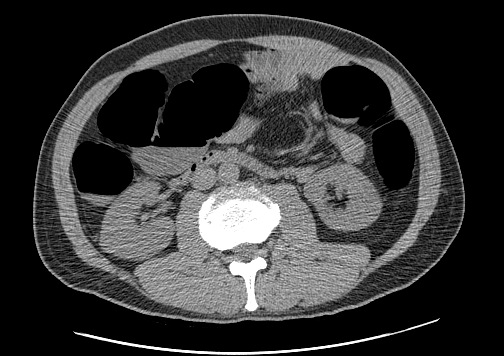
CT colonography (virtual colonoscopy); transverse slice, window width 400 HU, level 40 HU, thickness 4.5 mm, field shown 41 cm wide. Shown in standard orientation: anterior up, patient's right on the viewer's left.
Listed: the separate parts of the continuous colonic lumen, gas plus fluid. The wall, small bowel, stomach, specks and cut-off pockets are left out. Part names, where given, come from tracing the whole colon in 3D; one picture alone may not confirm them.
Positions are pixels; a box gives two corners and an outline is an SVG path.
Patient supine (lying on the back): fluid settles along the posterior wall.
Height: about 7 cm above the iliac crests. The open lumen of the colon shows in 5 places.
1. Colon, on the patient's right: x1=74 y1=144 x2=131 y2=204; 3.8 cm wide; 10% of it is fluid, untagged (50 HU), up to 11 mm deep, fluid at x1=81 y1=191 x2=115 y2=204.
2. Colon, on the patient's right: outline M219 65L242 73L244 97L231 124L218 135L204 138L201 153L180 172L150 175L142 168L131 144L100 128L102 108L129 76L137 74L162 92L163 101L155 104V119L148 138L149 142L156 138L160 141L159 128L167 126L164 116L167 106L173 105L169 99L173 90L186 82L194 85L197 72Z; 4.5 cm wide; about 15% fluid, untagged (50 HU), up to 28 mm deep, fluid at x1=131 y1=142 x2=203 y2=175.
3. Colon, on the patient's right: x1=144 y1=72 x2=164 y2=87; 0.6 cm wide; gas-filled, no fluid.
4. Colon, on the patient's left: x1=322 y1=67 x2=388 y2=119; 3.7 cm wide; gas only.
5. Colon, on the patient's left: x1=375 y1=122 x2=412 y2=185; 3.0 cm wide; gas only.
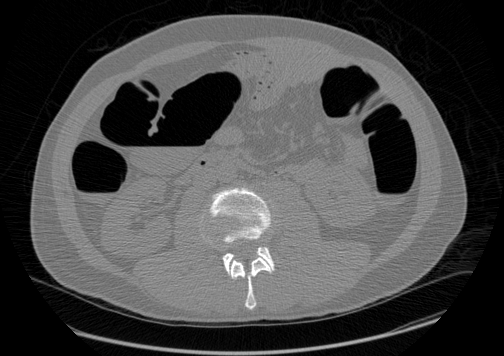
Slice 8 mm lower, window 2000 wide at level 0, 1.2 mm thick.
5 separate pieces of colon lumen.
1. Colon, on the patient's right: x1=72 y1=141 x2=126 y2=204; 4.1 cm wide; about 15% fluid, untagged (40 HU), up to 13 mm deep, fluid at x1=77 y1=189 x2=118 y2=204.
2. Colon, on the patient's right: outline M224 72L236 77L239 94L219 126L204 140L203 151L175 173L156 175L140 169L133 164L125 146L109 139L101 129L105 109L125 83L144 93L148 102H157L146 131L151 137L159 130V119L166 117L163 108L173 99L174 92L207 74Z; 4.4 cm wide; about 20% fluid, not tagged, about 50 HU, up to 26 mm deep, fluid at x1=125 y1=144 x2=203 y2=175.
3. Colon, on the patient's right: x1=142 y1=81 x2=158 y2=96; 0.6 cm wide; gas only.
4. Colon, on the patient's left: x1=321 y1=66 x2=377 y2=116; 3.2 cm wide; gas-filled, no fluid.
5. Colon, on the patient's left: x1=362 y1=105 x2=415 y2=208; 3.6 cm wide; fluid fills about 10%, not tagged, about 50 HU, up to 15 mm deep, fluid at x1=376 y1=191 x2=406 y2=208.
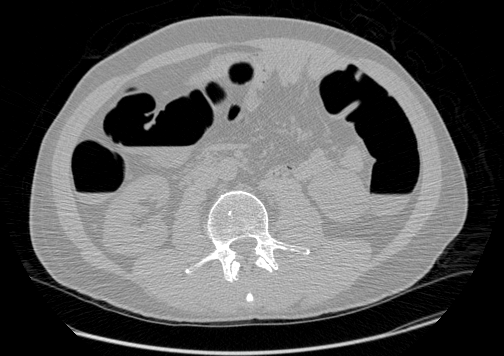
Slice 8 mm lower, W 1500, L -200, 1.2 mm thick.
6 separate pieces of colon lumen.
1. Colon, on the patient's right: x1=72 y1=141 x2=123 y2=204; 3.9 cm wide; fluid fills about 20%, untagged (50 HU), up to 12 mm deep, fluid at x1=75 y1=190 x2=116 y2=204.
2. Colon, on the patient's right: x1=104 y1=90 x2=212 y2=168; 3.9 cm wide; about 20% fluid, untagged (40 HU), up to 20 mm deep, fluid at x1=122 y1=144 x2=193 y2=168.
3. Colon, near the midline: x1=206 y1=83 x2=223 y2=102; 1.1 cm wide; no fluid.
4. Colon, near the midline: x1=229 y1=106 x2=239 y2=119; 0.6 cm wide; filled with gas.
5. Colon, near the midline: x1=230 y1=63 x2=252 y2=83; 1.5 cm wide; filled with gas.
6. Colon, on the patient's left: outline M349 65L356 67L353 78L357 82L364 74L394 99L416 141L419 163L410 190L412 197L405 208L391 216L369 213L372 171L377 159L358 134L355 122L346 119L361 101L355 99L332 113L321 96L322 80L336 71H345Z; 4.0 cm wide; fluid fills about 10%, untagged (40 HU), up to 20 mm deep, fluid at x1=369 y1=192 x2=412 y2=216.